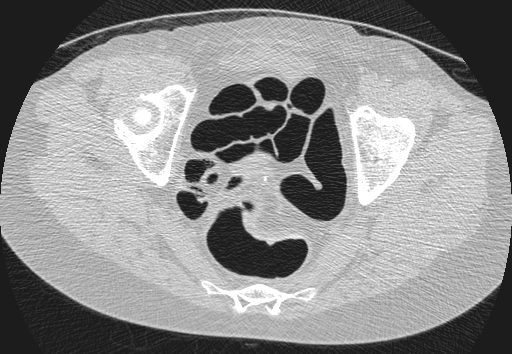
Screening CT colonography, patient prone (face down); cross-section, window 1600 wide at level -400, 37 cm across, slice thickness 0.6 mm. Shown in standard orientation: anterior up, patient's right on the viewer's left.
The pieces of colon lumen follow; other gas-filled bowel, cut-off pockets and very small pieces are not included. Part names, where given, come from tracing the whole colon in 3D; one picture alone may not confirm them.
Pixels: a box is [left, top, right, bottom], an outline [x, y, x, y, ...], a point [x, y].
The slice lies about 9 cm below the top of the iliac crests. 2 separate pieces of colon lumen.
1. Rectum near the sigmoid colon, near the midline: outline [235, 207, 240, 209, 237, 210, 243, 229, 270, 247, 286, 241, 290, 235, 302, 236, 307, 249, 299, 266, 285, 276, 265, 277, 238, 273, 220, 263, 209, 248, 207, 236, 221, 212]; 2.9 cm wide; a little fluid, contrast-tagged, about 240 HU, up to 4 mm deep, fluid at [286, 234, 302, 239].
2. Sigmoid colon, on the patient's left: outline [328, 109, 333, 117, 341, 154, 337, 156, 341, 157, 340, 163, 332, 164, 342, 166, 338, 167, 345, 174, 345, 191, 339, 212, 325, 220, 311, 217, 286, 198, 281, 183, 292, 175, 299, 175, 315, 190, 322, 189, 322, 183, 313, 173, 317, 172, 310, 169, 304, 156, 316, 120]; 2.2 cm wide; filled with gas.
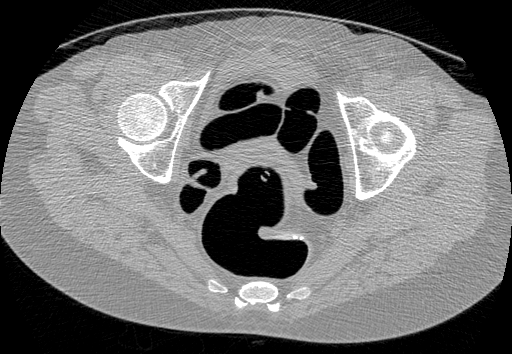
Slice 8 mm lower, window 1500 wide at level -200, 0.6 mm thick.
The open lumen of the colon shows in 2 places.
1. Rectum near the sigmoid colon, near the midline: outline [257, 167, 269, 177, 267, 169, 278, 176, 283, 208, 276, 223, 260, 225, 255, 233, 265, 241, 283, 234, 298, 235, 306, 245, 303, 263, 285, 277, 236, 274, 211, 258, 202, 241, 203, 224, 213, 205, 226, 195, 235, 195, 240, 177]; 3.9 cm wide; a little fluid, contrast-tagged, about 290 HU, up to 7 mm deep, fluid at [272, 234, 304, 242].
2. Sigmoid colon, on the patient's left: [305, 131, 342, 214]; 2.1 cm wide; no fluid.
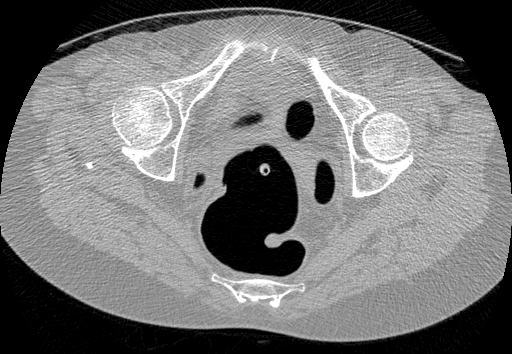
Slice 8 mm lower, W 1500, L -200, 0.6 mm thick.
The open lumen of the colon shows in 2 places.
1. Rectum near the sigmoid colon, near the midline: [201, 146, 304, 275]; 5.1 cm wide; gas-filled, no fluid.
2. Sigmoid colon, on the patient's left: [315, 162, 333, 203]; 1.3 cm wide; gas-filled, no fluid.